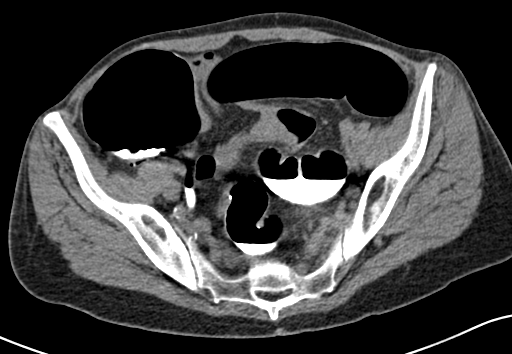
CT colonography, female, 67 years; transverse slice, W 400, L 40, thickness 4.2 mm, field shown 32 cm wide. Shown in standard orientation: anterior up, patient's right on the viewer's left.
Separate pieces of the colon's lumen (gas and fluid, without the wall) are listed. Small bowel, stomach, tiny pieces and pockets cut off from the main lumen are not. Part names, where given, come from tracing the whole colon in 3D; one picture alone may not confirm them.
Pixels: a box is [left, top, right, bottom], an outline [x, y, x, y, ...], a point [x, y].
The fluid lies against the back wall of the bowel, so the patient is supine (lying on the back).
The slice lies about 8 cm below the iliac crests. The open lumen of the colon shows in 5 places.
1. Cecum, on the patient's right: [85, 51, 197, 157]; 6.0 cm wide; about 5% fluid, tagged (620 HU), up to 7 mm deep, fluid at [112, 146, 164, 157].
2. Sigmoid colon near the descending colon, on the patient's left: [211, 44, 404, 114]; 3.5 cm wide; no fluid.
3. Sigmoid colon, near the midline: [228, 183, 276, 253]; 2.0 cm wide; about 15% fluid, tagged bright, near 1090 HU, up to 9 mm deep, fluid at [235, 240, 275, 253].
4. Sigmoid colon, near the midline: outline [270, 153, 273, 153, 277, 157, 275, 165, 279, 168, 288, 159, 293, 159, 295, 161, 297, 202, 282, 197, 273, 191, 267, 184, 267, 175, 264, 172, 262, 162, 266, 155]; 1.7 cm wide; fluid fills about 50%, contrast-tagged, about 1660 HU, up to 17 mm deep, fluid at [266, 175, 297, 202].
5. Sigmoid colon, on the patient's left: [303, 153, 344, 203]; 2.3 cm wide; fluid fills about 50%, contrast-tagged, about 1340 HU, up to 17 mm deep, fluid at [303, 176, 344, 203].